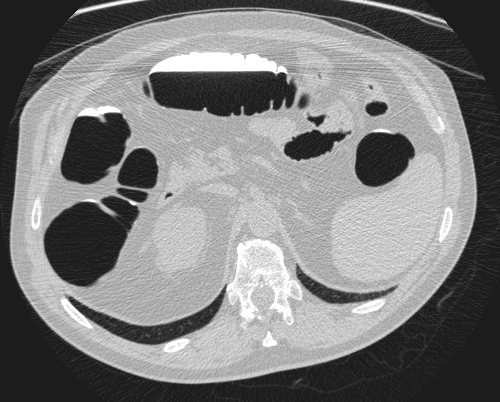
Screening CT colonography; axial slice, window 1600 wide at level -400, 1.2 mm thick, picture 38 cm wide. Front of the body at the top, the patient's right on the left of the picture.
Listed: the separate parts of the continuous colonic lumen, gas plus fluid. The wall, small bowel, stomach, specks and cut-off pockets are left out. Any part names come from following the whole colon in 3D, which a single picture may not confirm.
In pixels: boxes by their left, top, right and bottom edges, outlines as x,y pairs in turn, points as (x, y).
Patient prone (face down): fluid settles along the front wall.
Height: about 12 cm above the iliac crests. Colon lumen: 6 pieces.
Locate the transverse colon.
On the patient's right, (l=61, t=107, r=129, b=183), 4.2 cm wide, 10% of it is fluid, contrast-tagged, about 960 HU, up to 10 mm deep, fluid at (l=79, t=107, r=118, b=119); on the patient's right, (l=117, t=188, r=146, b=201), 0.8 cm wide, no fluid; on the patient's right, (l=118, t=149, r=157, b=187), 2.6 cm wide, filled with gas; on the patient's right, (l=150, t=52, r=294, b=115), 4.5 cm wide, 30% of it is fluid, contrast-tagged, about 1020 HU, up to 18 mm deep, fluid at (l=151, t=52, r=285, b=75).
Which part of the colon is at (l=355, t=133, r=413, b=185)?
Descending colon, 3.7 cm wide, gas, with bright residue at its wall.
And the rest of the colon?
Hepatic flexure running into the ascending colon, on the patient's right, (l=44, t=197, r=137, b=285), 5.6 cm wide, gas-filled; some tagged residue lies along the wall.